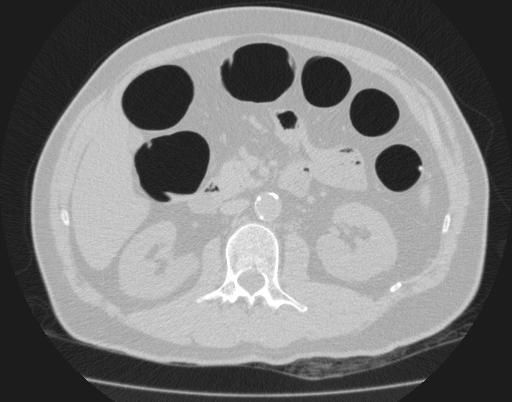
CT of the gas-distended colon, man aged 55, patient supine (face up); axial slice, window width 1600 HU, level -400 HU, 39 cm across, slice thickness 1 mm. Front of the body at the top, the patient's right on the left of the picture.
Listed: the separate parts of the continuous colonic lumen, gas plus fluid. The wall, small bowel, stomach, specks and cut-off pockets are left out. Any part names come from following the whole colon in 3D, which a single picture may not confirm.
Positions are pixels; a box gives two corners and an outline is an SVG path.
The slice lies about 8 cm above the iliac crests. The open lumen of the colon shows in 6 places.
Transverse colon near the right colic (hepatic) flexure, on the patient's right, at x1=123 y1=66 x2=192 y2=129: 4.5 cm wide, gas-filled, no fluid. Ascending colon near the right colic (hepatic) flexure, on the patient's right, at x1=135 y1=132 x2=208 y2=200: 4.4 cm wide, gas only. Transverse colon, near the midline, at x1=222 y1=44 x2=293 y2=101: 4.3 cm wide, no fluid. Transverse colon, on the patient's left, at x1=302 y1=57 x2=350 y2=106: 3.5 cm wide, gas-filled, no fluid. Transverse colon near the splenic flexure, on the patient's left, at x1=350 y1=89 x2=398 y2=135: 3.4 cm wide, filled with gas. Descending colon near the splenic flexure, on the patient's left, at x1=376 y1=145 x2=420 y2=190: 3.0 cm wide, filled with gas.
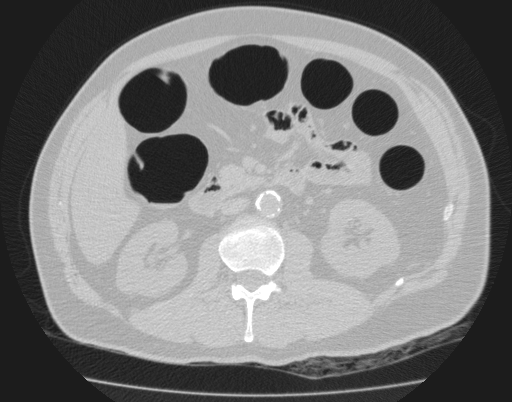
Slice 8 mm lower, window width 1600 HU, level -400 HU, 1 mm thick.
6 separate pieces of colon lumen.
Transverse colon, on the patient's right, at x1=119 y1=69 x2=185 y2=132: 4.0 cm wide, filled with gas. Ascending colon, on the patient's right, at x1=128 y1=135 x2=207 y2=207: 4.3 cm wide, a trace of fluid. Transverse colon, near the midline, at x1=209 y1=45 x2=286 y2=104: 4.2 cm wide, no fluid. Transverse colon, on the patient's left, at x1=301 y1=59 x2=351 y2=108: 3.5 cm wide, filled with gas. Transverse colon near the splenic flexure, on the patient's left, at x1=353 y1=90 x2=397 y2=134: 3.3 cm wide, filled with gas. Descending colon, on the patient's left, at x1=380 y1=146 x2=423 y2=189: 3.2 cm wide, filled with gas.
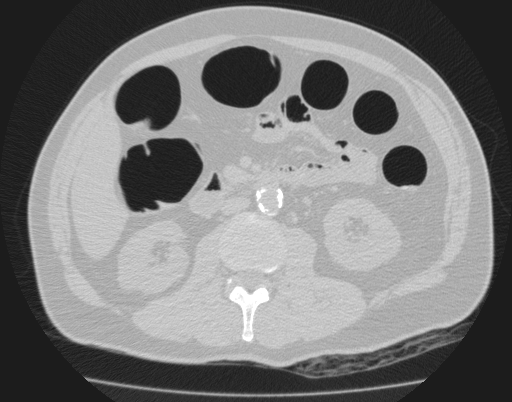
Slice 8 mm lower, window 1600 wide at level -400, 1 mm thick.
Colon lumen: 6 pieces.
Transverse colon, on the patient's right, at x1=116 y1=66 x2=179 y2=128: 3.8 cm wide, gas only. Ascending colon, on the patient's right, at x1=120 y1=139 x2=201 y2=215: 4.1 cm wide, almost all gas. Transverse colon, near the midline, at x1=202 y1=47 x2=279 y2=106: 4.5 cm wide, gas only. Transverse colon, on the patient's left, at x1=302 y1=61 x2=347 y2=108: 3.3 cm wide, gas only. Transverse colon, on the patient's left, at x1=353 y1=91 x2=397 y2=133: 3.1 cm wide, no fluid. Descending colon, on the patient's left, at x1=383 y1=146 x2=426 y2=185: 2.9 cm wide, gas only.